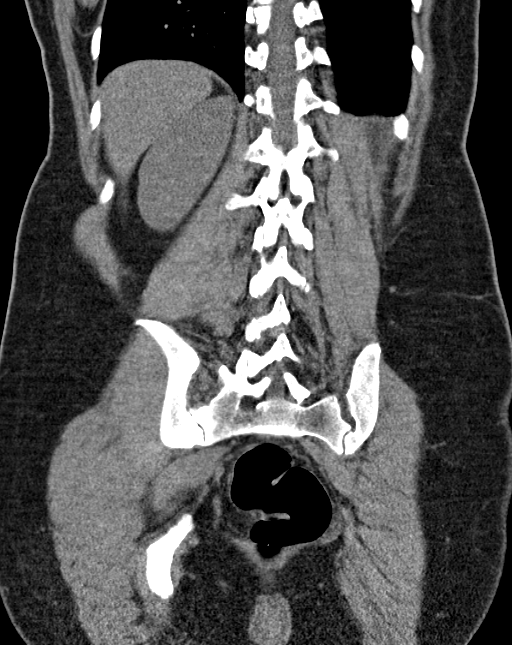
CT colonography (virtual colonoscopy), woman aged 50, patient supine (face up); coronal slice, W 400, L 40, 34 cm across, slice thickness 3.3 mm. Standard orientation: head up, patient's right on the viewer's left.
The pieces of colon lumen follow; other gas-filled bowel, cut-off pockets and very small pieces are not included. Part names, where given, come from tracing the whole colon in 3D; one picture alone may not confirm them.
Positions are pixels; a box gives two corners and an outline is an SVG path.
Colon lumen: one piece.
1. Rectum near the sigmoid colon, near the midline: outline M259 447L277 448L288 456L287 465L269 480L270 490L292 470H300L309 473L324 492L329 517L315 537L273 547L269 542L256 541L254 531L262 522L292 520L283 508L269 509L263 503L244 507L232 495L238 461Z; 2.8 cm wide; gas-filled, no fluid.